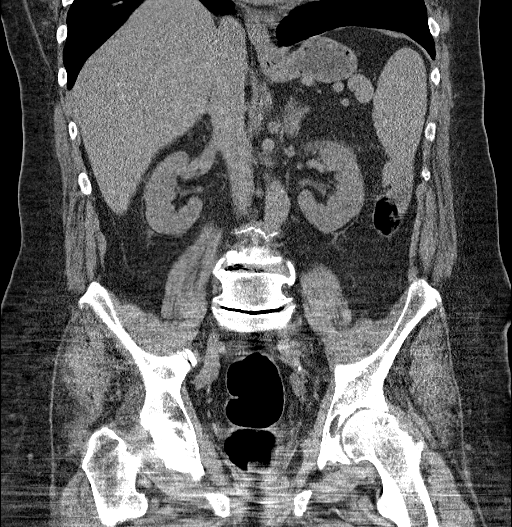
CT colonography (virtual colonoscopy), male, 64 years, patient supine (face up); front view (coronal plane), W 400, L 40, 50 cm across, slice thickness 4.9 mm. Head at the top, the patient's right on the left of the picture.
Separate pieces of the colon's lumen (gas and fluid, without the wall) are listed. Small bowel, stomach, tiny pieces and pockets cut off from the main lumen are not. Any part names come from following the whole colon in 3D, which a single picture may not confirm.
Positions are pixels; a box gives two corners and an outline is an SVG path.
Colon lumen: 2 pieces.
Rectum, near the midline, at x1=226 y1=431 x2=269 y2=461: 2.2 cm wide, filled with gas. Colonic loop, near the midline, at x1=227 y1=354 x2=282 y2=426: 4.3 cm wide, gas only.